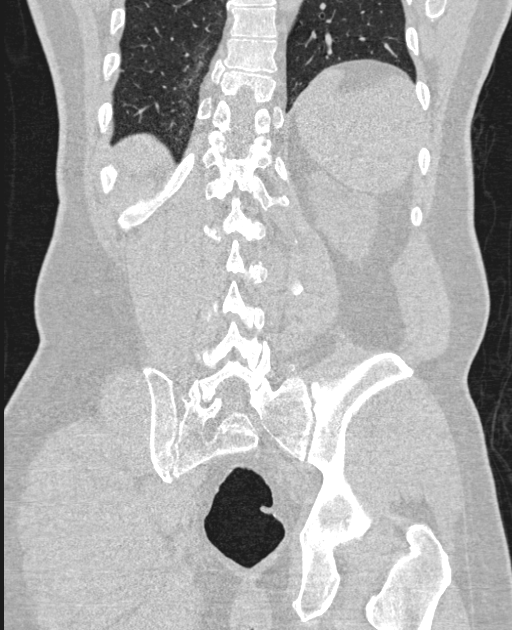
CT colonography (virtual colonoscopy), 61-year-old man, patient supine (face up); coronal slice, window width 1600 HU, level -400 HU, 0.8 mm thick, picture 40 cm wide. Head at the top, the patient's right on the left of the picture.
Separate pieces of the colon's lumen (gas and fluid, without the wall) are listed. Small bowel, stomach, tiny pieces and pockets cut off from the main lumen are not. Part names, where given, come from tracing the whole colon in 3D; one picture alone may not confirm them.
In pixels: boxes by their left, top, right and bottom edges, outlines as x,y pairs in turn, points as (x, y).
The open lumen of the colon shows in one place.
| Part | Side | Place | Width | Content |
| --- | --- | --- | --- | --- |
| rectum | near the midline | (l=205, t=468, r=283, b=567) | 4.5 cm | gas only |